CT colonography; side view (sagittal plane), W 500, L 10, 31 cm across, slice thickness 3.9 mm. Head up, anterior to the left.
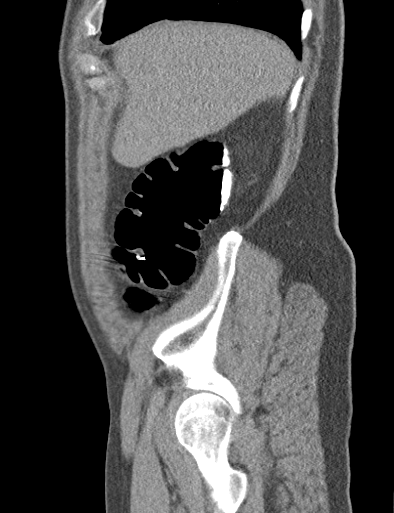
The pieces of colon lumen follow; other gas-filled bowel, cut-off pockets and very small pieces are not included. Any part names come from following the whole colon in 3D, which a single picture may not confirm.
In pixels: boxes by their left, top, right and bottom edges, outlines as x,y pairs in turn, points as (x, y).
The fluid lies against the posterior wall of the bowel, so the patient is supine (face up).
The plane lies 11 cm right of the midline. 2 separate pieces of colon lumen.
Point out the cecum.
(l=127, t=290, r=150, b=304), 1.1 cm wide, no fluid.
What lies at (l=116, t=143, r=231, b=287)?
Ascending colon near the cecum, 4.0 cm wide, 5% of it is fluid, contrast-tagged, about 690 HU, up to 10 mm deep, fluid at (l=220, t=151, r=228, b=164) and (l=219, t=171, r=231, b=211).